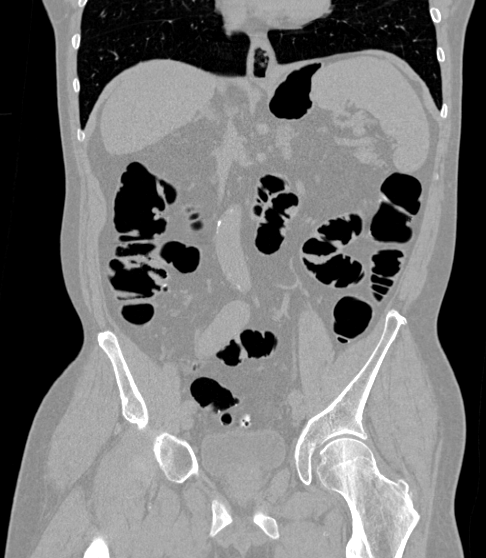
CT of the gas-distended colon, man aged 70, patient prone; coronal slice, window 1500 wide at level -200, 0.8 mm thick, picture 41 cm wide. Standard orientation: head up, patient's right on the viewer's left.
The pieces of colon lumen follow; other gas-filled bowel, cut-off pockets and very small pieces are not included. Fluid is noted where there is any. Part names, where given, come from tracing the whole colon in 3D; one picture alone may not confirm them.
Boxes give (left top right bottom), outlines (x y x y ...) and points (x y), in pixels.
The open lumen of the colon shows in 10 places.
1. Upper cecum or lowest ascending colon, on the patient's right: outline (112 260 117 260 123 266 122 268 126 270 139 269 144 265 151 269 162 269 165 272 165 276 163 277 155 270 148 269 146 271 147 275 159 289 151 288 150 291 152 294 143 297 142 296 144 295 140 292 115 288 113 286 111 279 115 275 116 270 110 266); 2.0 cm wide.
2. Right colic (hepatic) flexure running into the ascending colon, on the patient's right: (114 162 165 240); 3.1 cm wide.
3. Ascending colon, on the patient's right: (116 244 153 255); 0.8 cm wide.
4. Upper cecum or lowest ascending colon, on the patient's right: (122 304 153 324); 1.6 cm wide.
5. Right colic (hepatic) flexure, on the patient's right: (160 181 175 202); 0.8 cm wide.
6. Sigmoid colon, on the patient's right: (191 378 236 408); 2.1 cm wide.
7. Sigmoid colon, on the patient's right: (222 414 230 423); 0.7 cm wide.
8. Sigmoid-descending junction, on the patient's left: (334 297 371 337); 2.8 cm wide.
9. Descending colon, on the patient's left: (371 203 410 241); 2.7 cm wide.
10. Descending colon, on the patient's left: (381 173 420 213); 2.7 cm wide.